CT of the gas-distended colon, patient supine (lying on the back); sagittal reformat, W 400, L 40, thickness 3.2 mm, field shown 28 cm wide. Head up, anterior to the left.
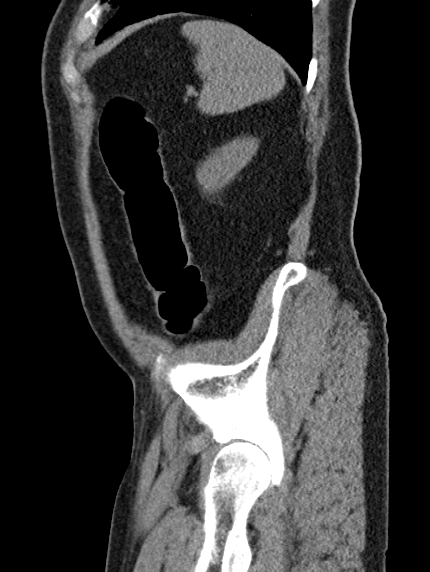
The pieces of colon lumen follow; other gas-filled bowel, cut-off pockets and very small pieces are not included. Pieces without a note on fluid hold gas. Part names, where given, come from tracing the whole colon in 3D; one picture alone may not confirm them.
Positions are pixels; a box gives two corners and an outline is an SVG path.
The plane lies 9 cm left of the midline. The open lumen of the colon shows in one place.
| Part | Place | Width |
| --- | --- | --- |
| colonic loop | outline M115 102L137 107L140 119L153 128L156 146L152 152L157 155L160 179L173 203L185 255L180 269L194 268L197 283L203 288L202 305L181 331L171 327L176 321L173 318L161 313L160 303L168 290L155 286L145 271L127 209L128 191L113 177L104 157L101 123Z | 3.4 cm |